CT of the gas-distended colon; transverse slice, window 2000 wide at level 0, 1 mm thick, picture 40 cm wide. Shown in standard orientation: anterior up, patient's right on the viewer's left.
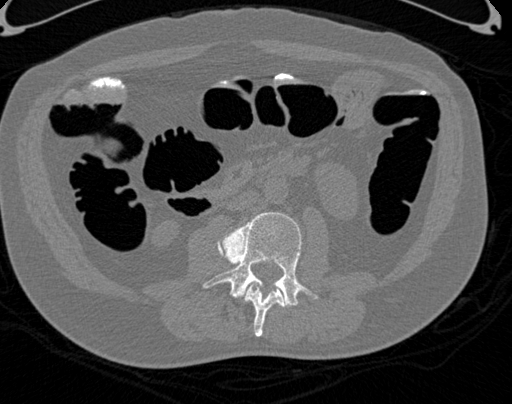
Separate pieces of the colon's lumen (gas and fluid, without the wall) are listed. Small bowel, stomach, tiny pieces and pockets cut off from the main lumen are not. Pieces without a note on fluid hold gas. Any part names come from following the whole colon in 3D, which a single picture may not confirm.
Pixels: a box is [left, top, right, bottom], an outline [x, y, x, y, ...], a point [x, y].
Patient prone (lying on the front): fluid settles along the anterior wall.
Height: about 4 cm above the top of the iliac crests. Colon lumen: 7 pieces.
Cecum, on the patient's right, at outline [99, 78, 120, 82, 121, 102, 112, 123, 129, 127, 142, 140, 139, 152, 130, 158, 114, 159, 124, 149, 116, 137, 98, 131, 64, 135, 52, 126, 50, 113, 56, 102, 69, 90, 79, 91]: 3.5 cm wide, about 35% fluid, near 170 HU, up to 23 mm deep, fluid at [56, 78, 121, 107]. Hepatic flexure running into the ascending colon, on the patient's right, at outline [85, 154, 99, 159, 105, 169, 126, 173, 128, 182, 117, 185, 113, 191, 118, 195, 131, 189, 135, 197, 128, 200, 127, 205, 133, 208, 140, 204, 144, 210, 143, 236, 135, 247, 116, 249, 99, 240, 86, 227, 86, 212, 76, 205, 82, 199, 81, 195, 76, 196, 81, 189, 74, 188, 70, 182, 70, 172, 76, 170, 73, 165, 87, 163, 82, 157]: 3.6 cm wide. Transverse colon, on the patient's right, at [143, 127, 222, 191]: 3.6 cm wide. Transverse colon, on the patient's right, at [204, 80, 252, 129]: 3.0 cm wide, 10% of it is fluid, contrast-tagged, about 260 HU, up to 8 mm deep, fluid at [212, 80, 233, 89]. Transverse colon, near the midline, at [237, 77, 251, 92]: 0.7 cm wide. Transverse colon, on the patient's left, at outline [279, 73, 292, 75, 307, 85, 321, 88, 323, 94, 330, 96, 335, 103, 333, 120, 309, 135, 293, 134, 288, 127, 292, 116, 277, 86, 273, 92, 283, 114, 283, 124, 262, 122, 256, 107, 257, 93]: 3.2 cm wide, 10% of it is fluid, tagged bright, near 340 HU, up to 13 mm deep, fluid at [267, 73, 306, 89]. Descending colon, on the patient's left, at outline [408, 90, 430, 92, 439, 111, 437, 132, 434, 139, 425, 137, 431, 148, 413, 200, 400, 201, 408, 207, 407, 217, 399, 228, 381, 233, 371, 220, 371, 177, 385, 140, 394, 136, 393, 130, 408, 126, 419, 117, 408, 116, 384, 124, 375, 118, 374, 106, 391, 92]: 3.7 cm wide, a little fluid, tagged (310 HU), up to 5 mm deep, fluid at [396, 90, 430, 95].
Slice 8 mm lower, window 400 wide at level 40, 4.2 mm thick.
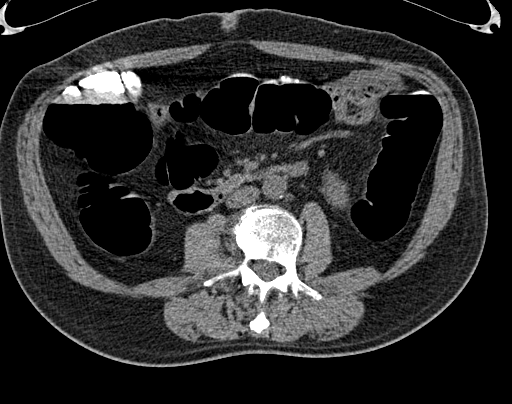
Colon lumen: 7 pieces.
Cecum near the ascending colon, on the patient's right, at [44, 71, 150, 171]: 5.6 cm wide, about 30% fluid, tagged (660 HU), up to 28 mm deep, fluid at [51, 71, 135, 106]. Hepatic flexure running into the ascending colon, on the patient's right, at [79, 177, 149, 253]: 3.9 cm wide. Transverse colon, on the patient's right, at [158, 163, 165, 181]: 0.6 cm wide. Transverse colon, on the patient's right, at [169, 146, 215, 186]: 2.1 cm wide. Transverse colon, near the midline, at [202, 74, 256, 133]: 3.0 cm wide, 5% of it is fluid, up to 4 mm deep, fluid at [230, 74, 252, 78]. Transverse colon, near the midline, at [254, 77, 330, 132]: 3.1 cm wide, fluid fills about 10%, near 160 HU, up to 9 mm deep, fluid at [263, 77, 303, 87]. Descending colon, on the patient's left, at outline [416, 91, 425, 91, 435, 100, 440, 126, 414, 183, 404, 222, 385, 238, 374, 238, 354, 220, 353, 211, 361, 202, 374, 207, 367, 196, 368, 183, 384, 150, 384, 139, 392, 136, 389, 125, 412, 117, 385, 114, 383, 102, 393, 96, 410, 97]: 3.6 cm wide, under 5% fluid, tagged bright, near 310 HU, up to 4 mm deep, fluid at [411, 91, 429, 95].
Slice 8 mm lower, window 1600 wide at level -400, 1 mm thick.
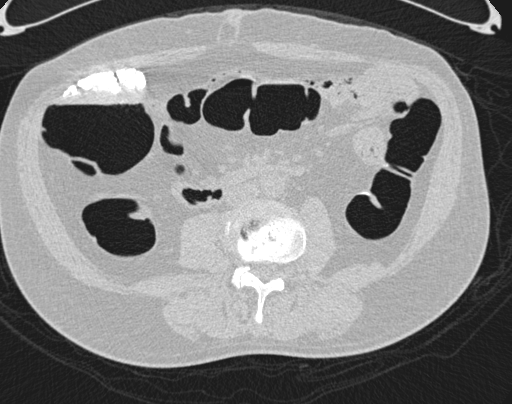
The open lumen of the colon shows in 7 places.
Cecum near the ascending colon, on the patient's right, at [43, 69, 153, 173]: 6.6 cm wide, 30% of it is fluid, tagged bright, near 840 HU, up to 30 mm deep, fluid at [49, 69, 144, 106]. Upper cecum or lowest ascending colon, on the patient's right, at [73, 161, 94, 174]: 0.7 cm wide. Hepatic flexure running into the ascending colon, on the patient's right, at [82, 199, 154, 255]: 3.1 cm wide. Transverse colon, across the midline, at [203, 79, 319, 134]: 3.9 cm wide, a little fluid, about 120 HU, up to 4 mm deep, fluid at [266, 80, 295, 84]. Descending colon, on the patient's left, at outline [381, 170, 408, 180, 409, 196, 396, 227, 384, 236, 370, 238, 360, 234, 350, 224, 346, 211, 358, 195, 367, 196, 377, 209, 383, 208, 371, 191, 374, 179]: 2.6 cm wide. Descending colon, on the patient's left, at outline [419, 99, 429, 100, 437, 107, 440, 122, 431, 145, 427, 152, 420, 156, 422, 161, 414, 171, 405, 166, 393, 165, 408, 175, 393, 167, 386, 160, 386, 153, 393, 136, 390, 130, 392, 122, 404, 118]: 3.1 cm wide. Descending colon, on the patient's left, at [394, 102, 407, 111]: 0.7 cm wide.